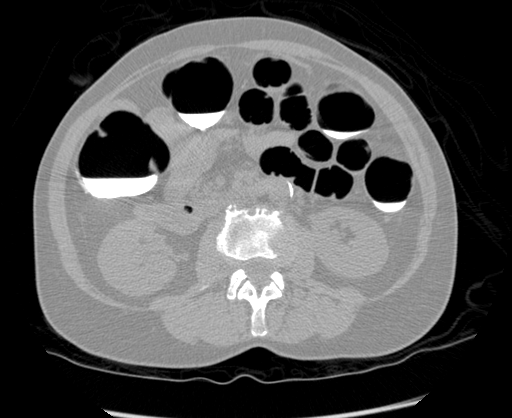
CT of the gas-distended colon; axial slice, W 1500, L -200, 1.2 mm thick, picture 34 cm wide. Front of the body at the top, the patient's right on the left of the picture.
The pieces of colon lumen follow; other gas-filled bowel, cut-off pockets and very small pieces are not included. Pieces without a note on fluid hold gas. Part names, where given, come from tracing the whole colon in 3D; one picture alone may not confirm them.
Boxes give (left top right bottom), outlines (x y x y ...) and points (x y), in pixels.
The fluid lies against the posterior wall of the bowel, so the patient is supine.
The slice lies about 5 cm above the iliac crests. Colon lumen: 4 pieces.
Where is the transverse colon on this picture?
On the patient's right, (163 58 232 129), 3.8 cm wide, 15% of it is fluid, contrast-tagged, about 1370 HU, up to 14 mm deep, fluid at (179 109 224 129); on the patient's left, (319 93 373 138), 2.9 cm wide, about 10% fluid, contrast-tagged, about 1180 HU, up to 7 mm deep, fluid at (325 128 361 138).
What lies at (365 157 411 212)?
Descending colon, 2.9 cm wide, fluid fills about 15%, tagged bright, near 1140 HU, up to 9 mm deep, fluid at (373 199 404 212).
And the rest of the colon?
Ascending colon, on the patient's right, (79 111 168 197), 4.1 cm wide, about 25% fluid, contrast-tagged, about 1210 HU, up to 15 mm deep, fluid at (81 175 156 197).